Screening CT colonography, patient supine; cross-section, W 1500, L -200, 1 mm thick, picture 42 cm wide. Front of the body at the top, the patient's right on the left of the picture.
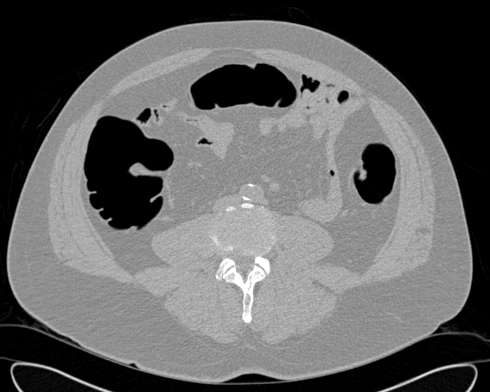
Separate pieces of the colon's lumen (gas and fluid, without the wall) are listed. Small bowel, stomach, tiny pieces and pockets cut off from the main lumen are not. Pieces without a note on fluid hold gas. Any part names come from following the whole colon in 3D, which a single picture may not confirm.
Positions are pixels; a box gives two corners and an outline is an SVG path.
The slice lies about 2 cm above the top of the iliac crests. The open lumen of the colon shows in 3 places.
1. Cecum near the ascending colon, on the patient's right: x1=84 y1=116 x2=172 y2=228; 4.4 cm wide.
2. Sigmoid colon, across the midline: x1=191 y1=64 x2=295 y2=108; 3.4 cm wide.
3. Descending colon, on the patient's left: x1=354 y1=144 x2=395 y2=202; 2.5 cm wide.